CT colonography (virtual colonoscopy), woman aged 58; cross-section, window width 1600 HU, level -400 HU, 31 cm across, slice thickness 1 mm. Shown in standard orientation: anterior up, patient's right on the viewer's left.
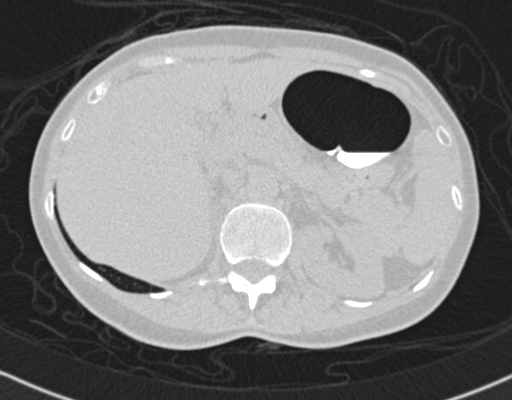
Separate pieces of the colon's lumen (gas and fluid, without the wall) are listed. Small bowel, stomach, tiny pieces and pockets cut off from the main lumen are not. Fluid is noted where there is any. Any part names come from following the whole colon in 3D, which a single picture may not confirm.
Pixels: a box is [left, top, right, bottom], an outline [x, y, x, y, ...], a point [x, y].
Patient supine (lying on the back): fluid settles along the back wall.
Level: about 11 cm above the iliac crests. One piece of colon lumen.
Colon, on the patient's left, at [283, 71, 409, 168]: 4.8 cm wide, fluid fills about 10%, tagged bright, near 1110 HU, fluid at [326, 145, 390, 168].